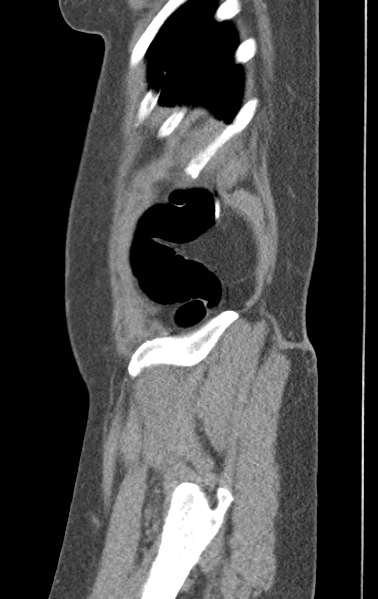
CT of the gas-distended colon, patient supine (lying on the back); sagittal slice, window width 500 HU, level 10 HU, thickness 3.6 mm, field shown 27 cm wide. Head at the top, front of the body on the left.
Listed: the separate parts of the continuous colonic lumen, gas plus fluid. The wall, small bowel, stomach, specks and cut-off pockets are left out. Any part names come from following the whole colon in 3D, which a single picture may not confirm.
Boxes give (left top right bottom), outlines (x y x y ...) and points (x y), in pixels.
The plane lies 12 cm left of the midline. 2 separate pieces of colon lumen.
Descending colon at outline (177 193 208 196 212 210 217 207 217 214 212 215 211 223 200 233 187 240 145 237 172 250 173 257 195 262 210 273 218 285 213 301 200 296 160 301 144 289 135 270 134 250 143 220 158 206 187 206 187 201 172 201): 3.3 cm wide, almost all gas. Junction of the sigmoid and descending colon at (178 301 203 323): 1.4 cm wide, no fluid.